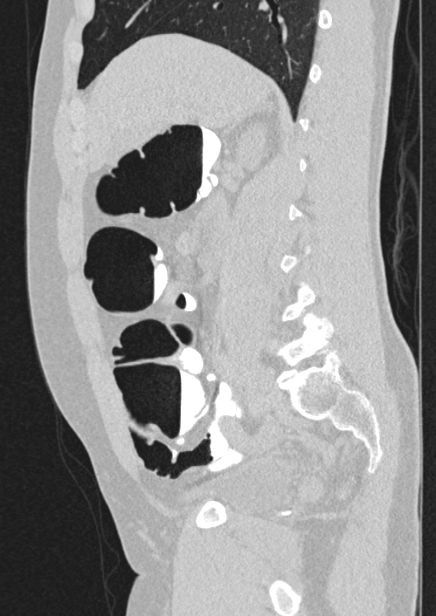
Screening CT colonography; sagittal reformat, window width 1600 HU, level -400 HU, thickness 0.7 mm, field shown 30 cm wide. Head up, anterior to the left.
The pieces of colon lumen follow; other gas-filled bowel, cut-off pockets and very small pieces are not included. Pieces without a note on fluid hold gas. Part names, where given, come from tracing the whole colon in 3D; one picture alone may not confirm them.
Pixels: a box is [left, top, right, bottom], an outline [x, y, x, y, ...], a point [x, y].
Patient supine (face up): fluid settles along the back wall.
The plane lies 4 cm right of the midline. The open lumen of the colon shows in 5 places.
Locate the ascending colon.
Ascending colon near the cecum, [113, 320, 177, 363], 2.6 cm wide; [174, 324, 190, 343], 0.8 cm wide.
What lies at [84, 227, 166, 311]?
Transverse colon, 4.8 cm wide, 10% of it is fluid, contrast-tagged, about 930 HU, up to 12 mm deep, fluid at [150, 248, 166, 300].
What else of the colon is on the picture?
Transverse colon running into the hepatic flexure, [97, 125, 219, 217], 4.5 cm wide, fluid fills about 15%, tagged (940 HU), up to 17 mm deep, fluid at [195, 128, 219, 198].
Cecum near the ascending colon, [114, 363, 204, 439], 4.0 cm wide, about 25% fluid, tagged (990 HU), up to 19 mm deep, fluid at [177, 371, 204, 439].